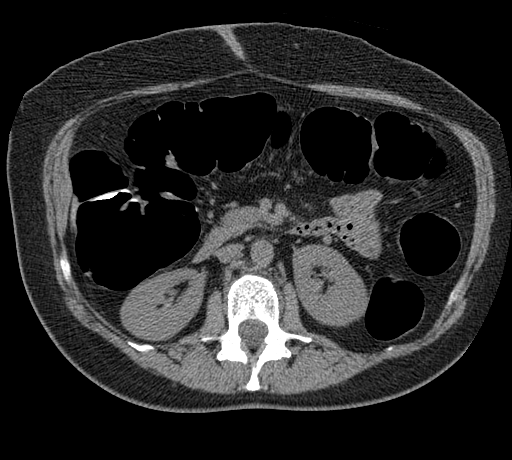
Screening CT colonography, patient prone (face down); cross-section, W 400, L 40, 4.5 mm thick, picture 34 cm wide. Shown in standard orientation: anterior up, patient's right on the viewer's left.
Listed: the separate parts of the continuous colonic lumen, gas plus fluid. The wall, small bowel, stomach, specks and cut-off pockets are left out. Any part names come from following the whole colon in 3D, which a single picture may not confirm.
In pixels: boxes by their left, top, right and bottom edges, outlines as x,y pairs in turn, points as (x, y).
Height: about 8 cm above the top of the iliac crests. Colon lumen: 8 pieces.
| Part | Side | Place | Width | Content |
| --- | --- | --- | --- | --- |
| cecum-ascending junction | on the patient's right | (l=71, t=152, r=125, b=199) | 2.6 cm | gas-filled, no fluid |
| hepatic flexure running into the ascending colon | on the patient's right | (l=77, t=193, r=198, b=289) | 4.3 cm | gas-filled; some tagged residue lies along the wall |
| transverse colon running into the hepatic flexure | on the patient's right | outline (260,95,273,100,272,120,259,152,240,167,223,169,220,159,214,157,207,172,193,172,167,147,159,164,187,178,193,195,186,198,158,187,145,191,138,183,139,171,148,168,134,161,127,141,137,142,130,131,140,119,153,112,160,122,163,117,158,109,170,103,181,104,183,112,187,104,195,104,196,111,202,114,202,103,208,100) | 4.0 cm | gas-filled, no fluid |
| transverse colon | near the midline | (l=274, t=117, r=288, b=143) | 0.8 cm | filled with gas |
| transverse colon | on the patient's left | (l=302, t=108, r=369, b=181) | 3.9 cm | gas only |
| descending colon near the splenic flexure | on the patient's left | (l=366, t=282, r=422, b=338) | 3.0 cm | gas-filled, no fluid |
| transverse colon | on the patient's left | (l=376, t=113, r=433, b=177) | 2.7 cm | gas-filled, no fluid |
| transverse colon near the splenic flexure | on the patient's left | (l=401, t=216, r=457, b=273) | 3.4 cm | gas-filled, no fluid |